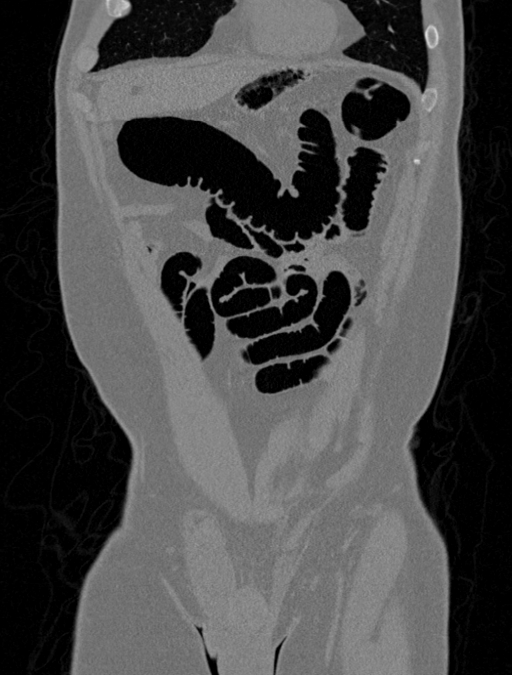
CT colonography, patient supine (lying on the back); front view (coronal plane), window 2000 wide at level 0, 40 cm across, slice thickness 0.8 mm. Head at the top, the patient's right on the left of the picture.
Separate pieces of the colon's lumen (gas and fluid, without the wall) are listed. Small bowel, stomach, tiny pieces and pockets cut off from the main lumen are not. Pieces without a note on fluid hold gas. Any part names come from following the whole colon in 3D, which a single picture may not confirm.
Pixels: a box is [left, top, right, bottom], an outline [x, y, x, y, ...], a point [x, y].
3 separate pieces of colon lumen.
| Part | Side | Place | Width |
| --- | --- | --- | --- |
| colonic loop | across the midline | outline [307, 110, 328, 121, 338, 167, 334, 213, 308, 238, 297, 230, 290, 240, 276, 238, 274, 228, 251, 223, 251, 214, 240, 218, 234, 200, 226, 204, 219, 198, 221, 187, 215, 193, 201, 188, 202, 176, 195, 185, 190, 175, 183, 185, 143, 178, 119, 151, 118, 135, 127, 121, 199, 121, 252, 153, 279, 181, 278, 199, 286, 189, 297, 198, 293, 176, 306, 171, 299, 155, 317, 154, 302, 145, 319, 145, 299, 137, 299, 128, 307, 127, 300, 121] | 5.1 cm |
| colonic loop | on the patient's left | [342, 84, 409, 139] | 2.9 cm |
| colonic loop | on the patient's left | [358, 78, 375, 87] | 0.7 cm |